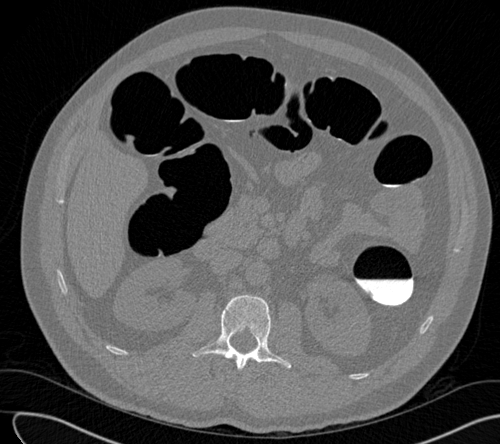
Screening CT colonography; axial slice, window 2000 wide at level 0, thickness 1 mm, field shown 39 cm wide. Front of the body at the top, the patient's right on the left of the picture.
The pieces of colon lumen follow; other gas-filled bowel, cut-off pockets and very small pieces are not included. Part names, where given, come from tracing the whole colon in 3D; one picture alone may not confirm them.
Positions are pixels; a box gives two corners and an outline is an SVG path.
Patient supine: fluid settles along the posterior wall.
Height: about 8 cm above the iliac crests. The open lumen of the colon shows in 7 places.
1. Transverse colon running into the hepatic flexure, on the patient's right: outline M140 72L152 74L163 82L170 97L183 107L179 124L192 118L203 132L199 140L165 155L171 145L154 153H143L135 147L133 134L125 133L124 140L117 137L111 125L112 97L120 83Z; 4.7 cm wide; gas only.
2. Hepatic flexure running into the ascending colon, on the patient's right: outline M205 144L218 148L228 168L231 189L225 208L205 224L201 236L189 247L166 255L158 247L156 255L134 250L128 231L135 212L150 197L163 194L172 200L177 191L175 186L165 185L159 175L161 163L192 155Z; 4.2 cm wide; filled with gas.
3. Transverse colon, near the midline: x1=176 y1=54 x2=284 y2=118; 5.0 cm wide; gas, with bright residue at its wall.
4. Transverse colon, on the patient's left: x1=304 y1=78 x2=380 y2=143; 4.1 cm wide; gas-filled, no fluid.
5. Descending colon, on the patient's left: x1=354 y1=246 x2=412 y2=305; 3.9 cm wide; 45% of it is fluid, tagged (1140 HU), up to 23 mm deep, fluid at x1=356 y1=276 x2=412 y2=305.
6. Transverse colon, on the patient's left: x1=369 y1=122 x2=386 y2=138; 0.6 cm wide; gas only.
7. Transverse colon, on the patient's left: x1=374 y1=135 x2=431 y2=188; 3.4 cm wide; a little fluid, tagged bright, near 760 HU, up to 4 mm deep, fluid at x1=383 y1=184 x2=402 y2=188.
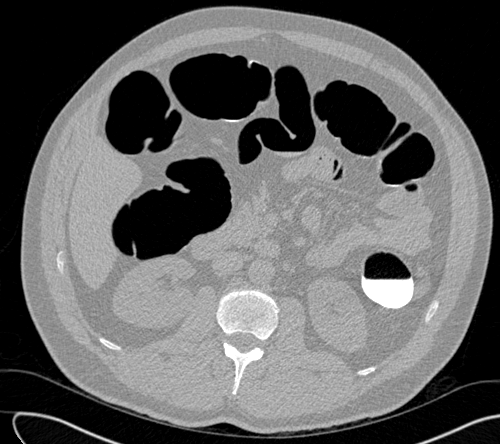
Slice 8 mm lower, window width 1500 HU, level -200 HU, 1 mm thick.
Colon lumen: 7 pieces.
1. Transverse colon near the hepatic flexure, on the patient's right: x1=106 y1=71 x2=180 y2=153; 4.4 cm wide; filled with gas.
2. Hepatic flexure running into the ascending colon, on the patient's right: outline M199 158L215 161L228 182L230 209L224 221L194 235L174 253L139 258L134 240L132 254L120 250L113 237V223L119 211L125 205L129 208L133 200L148 191H161L164 186L188 194L191 190L167 176L166 171L174 162Z; 5.0 cm wide; no fluid.
3. Transverse colon, near the midline: x1=170 y1=54 x2=270 y2=118; 5.0 cm wide; gas, with bright residue at its wall.
4. Transverse colon, on the patient's left: x1=314 y1=81 x2=394 y2=155; 4.2 cm wide; gas-filled, no fluid.
5. Descending colon, on the patient's left: x1=363 y1=253 x2=411 y2=307; 3.6 cm wide; fluid fills about 60%, tagged (1210 HU), up to 25 mm deep, fluid at x1=363 y1=276 x2=411 y2=307.
6. Transverse colon, on the patient's left: outline M414 133L420 134L429 142L433 151L432 164L421 176L409 178L397 187H389L381 176L384 171L383 161Z; 3.0 cm wide; gas-filled, no fluid.
7. Transverse colon, on the patient's left: x1=382 y1=123 x2=409 y2=148; 0.8 cm wide; filled with gas.
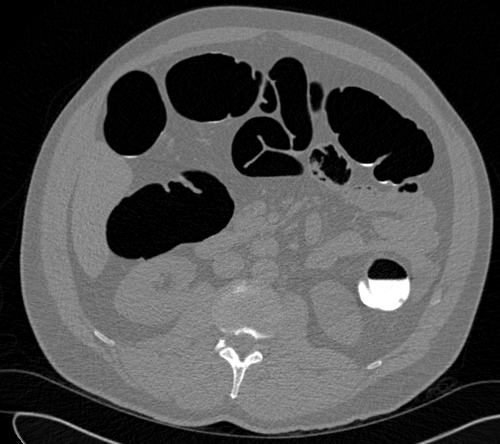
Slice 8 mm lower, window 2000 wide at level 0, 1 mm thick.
Colon lumen: 5 pieces.
1. Transverse colon near the hepatic flexure, on the patient's right: x1=104 y1=71 x2=165 y2=154; 4.5 cm wide; gas-filled; some tagged residue lies along the wall.
2. Ascending colon near the hepatic flexure, on the patient's right: x1=107 y1=171 x2=233 y2=258; 5.1 cm wide; gas-filled, no fluid.
3. Transverse colon, on the patient's right: x1=166 y1=54 x2=260 y2=121; 5.1 cm wide; gas-filled, no fluid.
4. Transverse colon, on the patient's left: outline M347 87L377 96L425 134L433 154L427 170L400 182L380 180L374 169L390 151L371 162L358 161L348 153L339 141L340 134L332 129L326 110L330 92L338 88L341 93Z; 4.7 cm wide; gas, with bright residue at its wall.
5. Descending colon, on the patient's left: x1=368 y1=259 x2=408 y2=309; 3.2 cm wide; fluid fills about 70%, tagged (1240 HU), up to 27 mm deep, fluid at x1=368 y1=276 x2=408 y2=309.